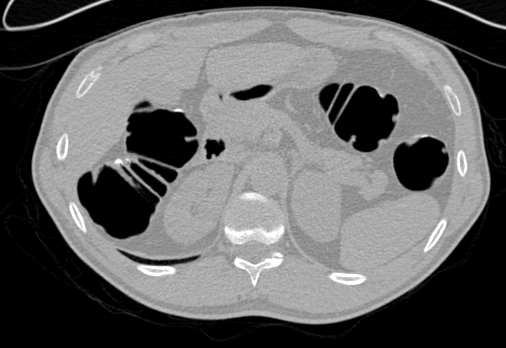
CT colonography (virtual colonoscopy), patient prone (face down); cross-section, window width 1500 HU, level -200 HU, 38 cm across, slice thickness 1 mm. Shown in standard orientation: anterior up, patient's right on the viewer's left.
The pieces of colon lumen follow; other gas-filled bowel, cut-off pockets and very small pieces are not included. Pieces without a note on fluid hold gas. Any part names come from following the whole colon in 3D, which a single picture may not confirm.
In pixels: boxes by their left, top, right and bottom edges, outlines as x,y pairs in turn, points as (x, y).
The slice lies about 15 cm above the top of the iliac crests. 8 separate pieces of colon lumen.
Ascending colon near the right colic (hepatic) flexure, on the patient's right, at outline (104,166,114,170,135,190,142,188,139,183,158,199,141,232,126,237,113,236,93,220,82,204,78,193,80,178,89,172,94,185): 3.7 cm wide. Transverse colon near the right colic (hepatic) flexure, on the patient's right, at (l=126, t=110, r=197, b=166): 3.5 cm wide. Right colic (hepatic) flexure, on the patient's right, at outline (132,163,163,184,165,186,165,192,162,195,160,195,131,167): 0.7 cm wide. Transverse colon running into the right colic (hepatic) flexure, on the patient's right, at outline (140,160,144,160,149,163,153,163,161,167,173,170,176,173,176,175,173,180,168,181,153,168,146,166): 0.8 cm wide. Transverse colon, on the patient's left, at outline (331,84,338,85,325,110,320,102,320,93,325,87): 1.0 cm wide. Transverse colon, on the patient's left, at outline (346,84,352,84,352,87,339,108,335,118,331,122,329,114,342,87): 0.6 cm wide. Transverse colon near the left colic (splenic) flexure, on the patient's left, at outline (363,86,374,89,382,99,391,95,397,106,397,112,391,115,393,126,388,135,378,139,376,147,369,151,357,149,353,145,357,137,355,134,345,140,335,129,352,96): 3.4 cm wide. Descending colon, on the patient's left, at (l=394, t=137, r=447, b=189): 3.1 cm wide.